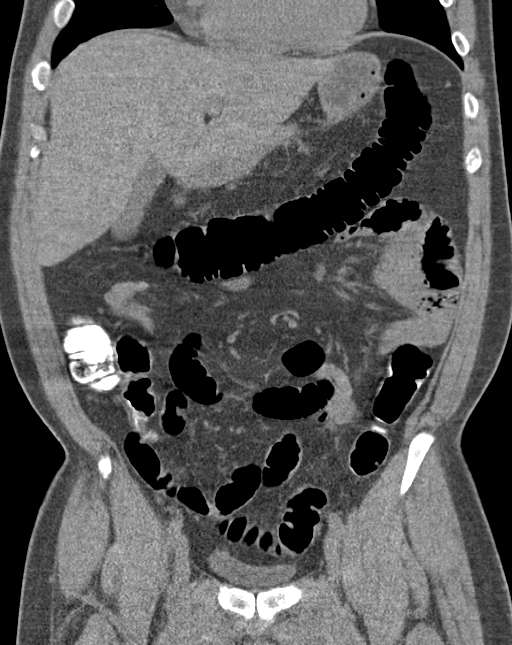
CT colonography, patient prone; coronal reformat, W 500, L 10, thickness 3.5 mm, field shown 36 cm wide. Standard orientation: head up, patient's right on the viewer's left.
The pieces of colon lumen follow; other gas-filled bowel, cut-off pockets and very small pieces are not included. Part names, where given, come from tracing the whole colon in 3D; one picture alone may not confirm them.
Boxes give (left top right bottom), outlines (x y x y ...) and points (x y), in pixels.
Colon lumen: 8 pieces.
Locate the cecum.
On the patient's right, (64 325 117 388), 2.6 cm wide, fluid-filled, almost no gas, tagged bright, near 700 HU.
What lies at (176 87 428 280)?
Transverse colon near the left colic (splenic) flexure, 3.1 cm wide, filled with gas.
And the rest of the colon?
Transverse colon, on the patient's right, (156 240 173 262), 1.2 cm wide, no fluid.
Sigmoid colon, near the midline, (229 520 244 538), 0.8 cm wide, gas-filled, no fluid.
Sigmoid colon, on the patient's left, outline (309 490 319 491 324 499 319 506 314 503 307 504 309 511 317 515 317 521 311 525 309 541 297 551 282 541 280 530 282 525 291 532 295 530 295 523 291 519 286 518 285 515 292 514 295 511 293 500), 1.4 cm wide, no fluid.
Sigmoid-descending junction, on the patient's left, (352 432 386 473), 1.8 cm wide, filled with gas.
Descending colon near the sigmoid colon, on the patient's left, outline (406 346 415 348 419 354 429 360 430 365 424 369 423 376 410 379 415 388 395 418 389 422 377 415 374 409 385 383 396 374 393 369 394 354), 2.1 cm wide, filled with gas.
Left colic (splenic) flexure, on the patient's left, (386 63 412 84), 1.4 cm wide, no fluid.